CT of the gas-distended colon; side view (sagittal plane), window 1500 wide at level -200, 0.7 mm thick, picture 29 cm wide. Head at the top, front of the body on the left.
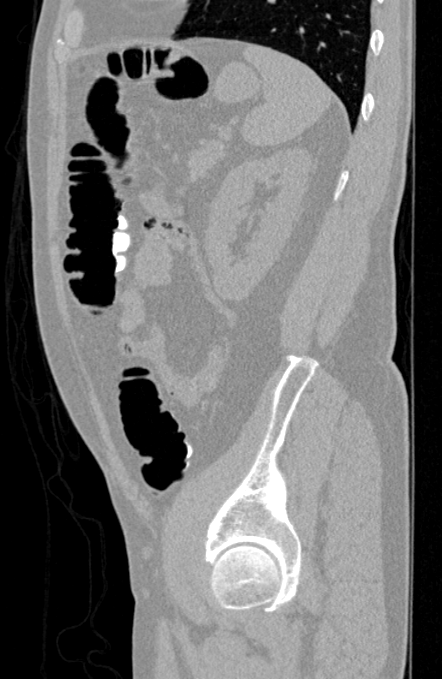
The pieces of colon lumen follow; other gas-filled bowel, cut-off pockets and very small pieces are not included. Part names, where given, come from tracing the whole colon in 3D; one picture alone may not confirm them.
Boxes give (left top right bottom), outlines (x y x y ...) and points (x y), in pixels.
Position: supine (face up), as the fluid layers on the posterior side.
The plane lies 7 cm left of the midline. The open lumen of the colon shows in 9 places.
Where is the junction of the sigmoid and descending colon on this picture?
Outline (138 379 152 382 160 400 159 412 168 412 177 424 176 432 184 435 182 442 186 453 181 476 163 489 145 480 142 467 154 458 141 454 131 444 122 421 119 385), 2.9 cm wide, gas-filled; some tagged residue lies along the wall; (124 368 148 375), 0.5 cm wide, gas-filled, no fluid.
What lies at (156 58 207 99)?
Transverse colon near the left colic (splenic) flexure, 2.1 cm wide, filled with gas.
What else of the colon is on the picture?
Transverse colon, (64 160 129 305), 2.9 cm wide, about 10% fluid, contrast-tagged, about 1070 HU, up to 13 mm deep, fluid at (116 215 126 229) and (111 232 129 271).
Transverse colon, (71 143 99 155), 0.9 cm wide, filled with gas.
Descending colon running into the left colic (splenic) flexure, outline (100 78 112 79 115 83 117 99 114 103 114 111 122 115 125 120 124 126 128 130 124 143 124 155 121 159 109 152 103 144 101 146 87 118 88 97), 2.0 cm wide, no fluid.
Transverse colon, (108 53 121 74), 0.8 cm wide, filled with gas.
Transverse colon, (124 49 142 77), 1.2 cm wide, filled with gas.
Transverse colon, (155 50 168 68), 0.6 cm wide, gas only.